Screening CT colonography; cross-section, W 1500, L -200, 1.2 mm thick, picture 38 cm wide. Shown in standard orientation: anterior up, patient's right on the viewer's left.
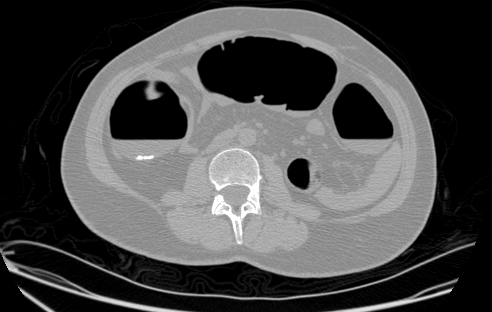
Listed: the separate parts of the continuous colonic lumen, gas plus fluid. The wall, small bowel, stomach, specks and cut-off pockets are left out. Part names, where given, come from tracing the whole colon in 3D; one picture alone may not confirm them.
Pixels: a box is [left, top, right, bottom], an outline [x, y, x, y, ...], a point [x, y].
Patient supine: fluid settles along the posterior wall.
Level: about 5 cm above the top of the iliac crests. The open lumen of the colon shows in 4 places.
1. Ascending colon, on the patient's right: [110, 81, 186, 161]; 4.7 cm wide; 25% of it is fluid, untagged (30 HU), up to 20 mm deep, fluid at [111, 137, 185, 161].
2. Transverse colon near the right colic (hepatic) flexure, on the patient's left: [198, 37, 336, 109]; 4.8 cm wide; gas only.
3. Descending colon, on the patient's left: [288, 159, 308, 188]; 1.6 cm wide; no fluid.
4. Transverse colon, on the patient's left: [333, 83, 394, 151]; 3.9 cm wide; 20% of it is fluid, untagged (10 HU), up to 13 mm deep, fluid at [340, 135, 394, 151].